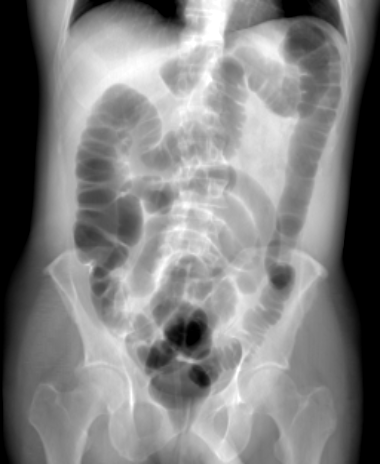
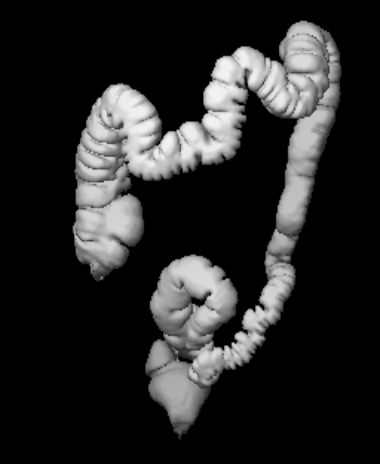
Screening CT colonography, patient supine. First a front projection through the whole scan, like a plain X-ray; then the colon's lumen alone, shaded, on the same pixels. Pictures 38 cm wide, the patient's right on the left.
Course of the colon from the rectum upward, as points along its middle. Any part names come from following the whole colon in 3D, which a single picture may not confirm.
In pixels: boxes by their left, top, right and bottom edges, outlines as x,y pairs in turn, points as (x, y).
Rectum: (180, 431) to (171, 395) to (164, 377) to (164, 358).
Upper rectum or lowest sigmoid colon: (164, 358) to (191, 337) to (185, 323).
Sigmoid colon: (185, 323) to (166, 303) to (182, 274) to (213, 283) to (216, 315) to (196, 336) to (207, 362) to (203, 379) to (216, 359) to (250, 343) to (271, 314) to (280, 288).
Sigmoid-descending junction: (280, 288) to (279, 277) to (275, 257) to (282, 242).
Descending colon: (282, 242) to (292, 217) to (299, 178) to (307, 142) to (317, 105) to (321, 66) to (322, 57).
Left colic (splenic) flexure: (322, 57) to (303, 42) to (304, 62).
Transverse colon: (304, 62) to (300, 98) to (276, 96) to (252, 66) to (226, 87) to (226, 126) to (204, 147) to (168, 161) to (137, 151) to (139, 142).
Hepatic flexure: (139, 142) to (127, 107) to (111, 121).
Ascending colon: (111, 121) to (99, 156) to (102, 190) to (102, 199).
Upper cecum or lowest ascending colon: (102, 199) to (106, 233).
Cecum: (106, 233) to (89, 243) to (88, 238).
Length along the centre, lowest rectum to cecum: 158 cm. Gas 1,550 mL, fluid 20 mL. The lumen is widest in the upper cecum or lowest ascending colon (3.7 cm). Above the top of the iliac crests, the splenic flexure rises 20 cm and the hepatic flexure 14 cm.